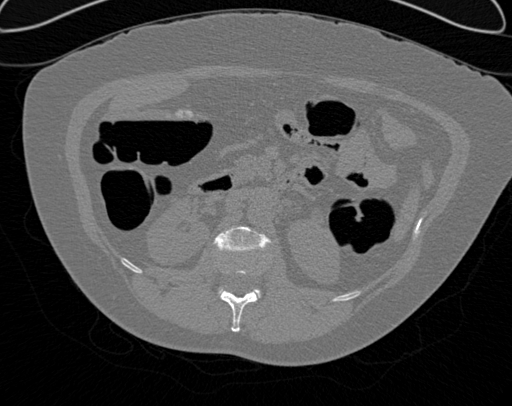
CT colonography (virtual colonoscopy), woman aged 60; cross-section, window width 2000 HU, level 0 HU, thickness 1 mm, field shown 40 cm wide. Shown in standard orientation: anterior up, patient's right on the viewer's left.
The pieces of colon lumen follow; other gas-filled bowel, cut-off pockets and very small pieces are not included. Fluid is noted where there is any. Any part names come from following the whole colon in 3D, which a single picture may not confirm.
Pixels: a box is [left, top, right, bottom], an outline [x, y, x, y, ...], a point [x, y].
Patient prone (lying on the front): fluid settles along the front wall.
Height: about 10 cm above the iliac crests. The open lumen of the colon shows in 5 places.
1. Transverse colon, on the patient's right: [93, 108, 211, 165]; 4.0 cm wide; 20% of it is fluid, untagged (50 HU), up to 12 mm deep, fluid at [102, 108, 206, 123].
2. Ascending colon near the hepatic flexure, on the patient's right: [101, 171, 152, 229]; 3.4 cm wide.
3. Hepatic flexure, on the patient's right: [156, 176, 170, 193]; 1.1 cm wide.
4. Transverse colon, on the patient's left: [307, 101, 354, 135]; 2.7 cm wide.
5. Descending colon, on the patient's left: [329, 199, 393, 252]; 2.3 cm wide.